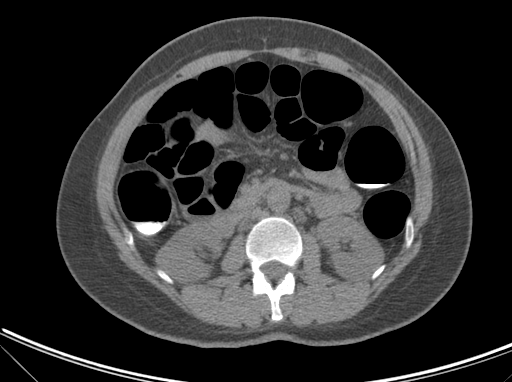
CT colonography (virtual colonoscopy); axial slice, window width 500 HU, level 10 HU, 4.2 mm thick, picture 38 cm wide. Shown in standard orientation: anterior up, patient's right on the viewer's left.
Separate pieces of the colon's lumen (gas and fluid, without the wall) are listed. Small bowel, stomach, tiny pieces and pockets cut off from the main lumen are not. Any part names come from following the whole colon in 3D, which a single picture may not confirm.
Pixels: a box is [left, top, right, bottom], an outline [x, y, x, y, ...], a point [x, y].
Patient supine: fluid settles along the posterior wall.
Height: about 9 cm above the top of the iliac crests. 5 separate pieces of colon lumen.
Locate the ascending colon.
On the patient's right, [120, 173, 169, 233], 3.0 cm wide, about 20% fluid, tagged (650 HU), up to 13 mm deep, fluid at [131, 217, 165, 233].
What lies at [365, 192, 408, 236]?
Descending colon, 2.9 cm wide, filled with gas.
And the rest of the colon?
Transverse colon near the hepatic flexure, on the patient's right, [176, 123, 190, 137], 0.9 cm wide, filled with gas.
Transverse colon, on the patient's left, [302, 71, 361, 122], 3.4 cm wide, gas-filled, no fluid.
Transverse colon, on the patient's left, [346, 127, 403, 187], 4.0 cm wide, fluid fills about 5%, contrast-tagged, about 440 HU, up to 4 mm deep, fluid at [356, 182, 385, 187].